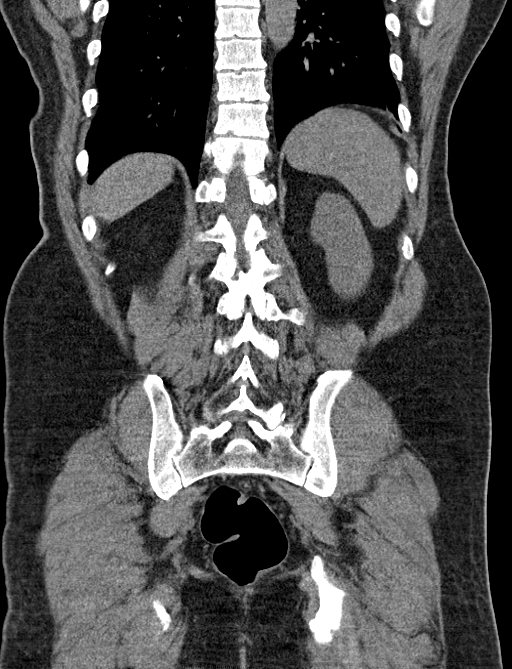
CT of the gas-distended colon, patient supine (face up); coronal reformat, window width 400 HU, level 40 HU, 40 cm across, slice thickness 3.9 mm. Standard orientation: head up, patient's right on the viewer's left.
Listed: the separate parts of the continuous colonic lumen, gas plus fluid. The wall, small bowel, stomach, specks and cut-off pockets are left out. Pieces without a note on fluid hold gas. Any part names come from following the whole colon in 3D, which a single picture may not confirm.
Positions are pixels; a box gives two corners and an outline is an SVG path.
Colon lumen: one piece.
1. Rectum near the sigmoid colon, across the midline: outline M222 489L238 495L237 507L250 499L262 503L284 537L283 556L274 564L257 569L247 581H238L223 572L215 559L216 551L237 542L241 532H231L218 541H211L203 532L207 504Z; 3.5 cm wide.